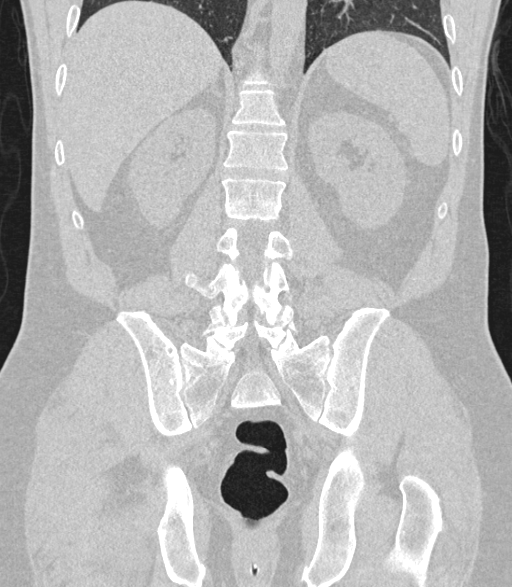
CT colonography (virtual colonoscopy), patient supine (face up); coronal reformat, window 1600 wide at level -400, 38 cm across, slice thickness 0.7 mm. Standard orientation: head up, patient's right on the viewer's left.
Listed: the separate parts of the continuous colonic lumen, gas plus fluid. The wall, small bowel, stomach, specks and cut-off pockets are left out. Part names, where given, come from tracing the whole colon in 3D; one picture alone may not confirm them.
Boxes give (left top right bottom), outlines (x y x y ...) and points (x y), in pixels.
The open lumen of the colon shows in one place.
1. Rectum, near the midline: (221 421 287 519); 3.4 cm wide; gas-filled, no fluid.